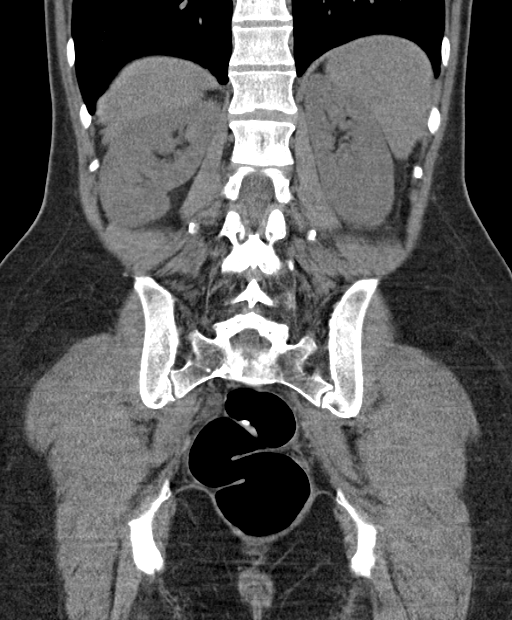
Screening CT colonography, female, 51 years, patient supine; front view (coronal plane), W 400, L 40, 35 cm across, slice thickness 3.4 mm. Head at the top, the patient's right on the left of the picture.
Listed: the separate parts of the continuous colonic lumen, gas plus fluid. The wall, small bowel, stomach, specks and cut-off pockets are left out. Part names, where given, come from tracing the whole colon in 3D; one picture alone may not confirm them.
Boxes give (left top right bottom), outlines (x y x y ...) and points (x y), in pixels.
Colon lumen: 2 pieces.
1. Rectum near the sigmoid colon, across the midline: outline (220 420 232 422 259 443 249 451 230 455 230 462 252 455 278 455 287 457 304 474 307 495 283 527 254 532 224 513 218 492 244 484 245 475 210 484 192 472 191 450 198 436 212 422); 4.1 cm wide; filled with gas.
2. Sigmoid colon, near the midline: outline (236 392 271 394 282 401 293 420 290 437 276 446 266 444 248 417 238 418 229 413 228 400 230 395); 2.5 cm wide; gas only.